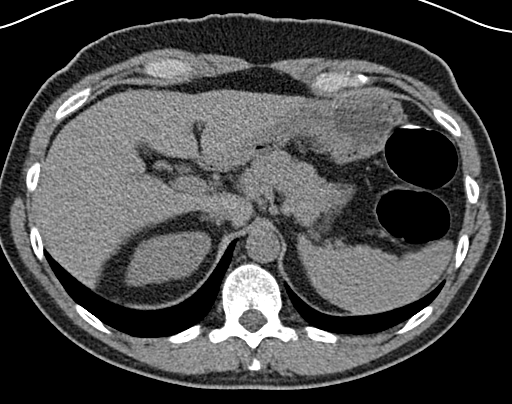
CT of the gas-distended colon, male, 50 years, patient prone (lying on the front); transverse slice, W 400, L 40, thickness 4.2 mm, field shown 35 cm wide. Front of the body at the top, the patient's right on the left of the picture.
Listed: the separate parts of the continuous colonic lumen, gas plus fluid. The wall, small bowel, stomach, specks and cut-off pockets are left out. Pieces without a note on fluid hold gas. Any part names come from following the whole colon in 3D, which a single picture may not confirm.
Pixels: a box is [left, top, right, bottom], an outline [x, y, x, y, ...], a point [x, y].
Level: about 18 cm above the iliac crests. The open lumen of the colon shows in 2 places.
1. Descending colon near the splenic flexure, on the patient's left: [378, 192, 447, 241]; 3.2 cm wide.
2. Transverse colon near the splenic flexure, on the patient's left: [386, 125, 456, 186]; 3.7 cm wide; under 5% fluid, contrast-tagged, about 290 HU, up to 3 mm deep, fluid at [404, 125, 420, 129].